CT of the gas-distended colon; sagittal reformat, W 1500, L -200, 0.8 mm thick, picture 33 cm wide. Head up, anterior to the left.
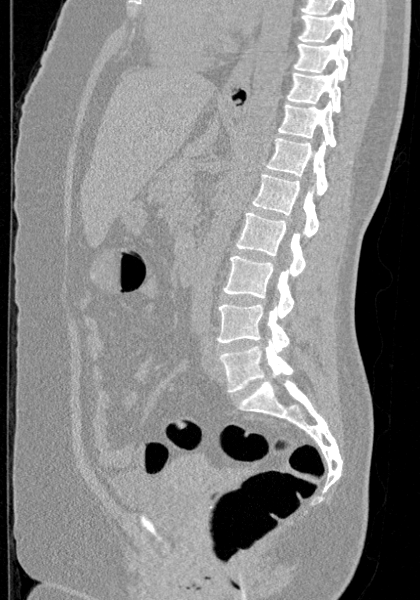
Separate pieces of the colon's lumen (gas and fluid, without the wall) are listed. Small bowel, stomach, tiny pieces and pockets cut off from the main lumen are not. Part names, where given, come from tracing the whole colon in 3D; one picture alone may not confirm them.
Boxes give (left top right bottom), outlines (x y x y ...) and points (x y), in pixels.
Position: prone (lying on the front), as the fluid layers on the anterior side.
The plane lies 1 cm left of the midline. Colon lumen: 6 pieces.
1. Transverse colon: (93 246 145 294); 3.1 cm wide; fluid fills about 60%, untagged (20 HU), up to 26 mm deep, fluid at (93 247 125 294).
2. Sigmoid colon: (123 443 167 473); 2.2 cm wide; 45% of it is fluid, not tagged, about 50 HU, up to 19 mm deep, fluid at (123 445 146 469).
3. Sigmoid colon: (167 421 200 448); 1.6 cm wide; filled with gas.
4. Rectum near the sigmoid colon: outline (270 471 311 483 315 485 314 490 303 497 297 489 298 506 293 511 284 517 269 511 268 515 276 521 273 527 248 547 237 547 226 560 220 558 214 549 211 530 216 505 249 478); 4.2 cm wide; no fluid.
5. Sigmoid colon: (221 425 267 461); 1.9 cm wide; filled with gas.
6. Upper rectum or lowest sigmoid colon: (289 445 323 475); 2.0 cm wide; gas-filled, no fluid.